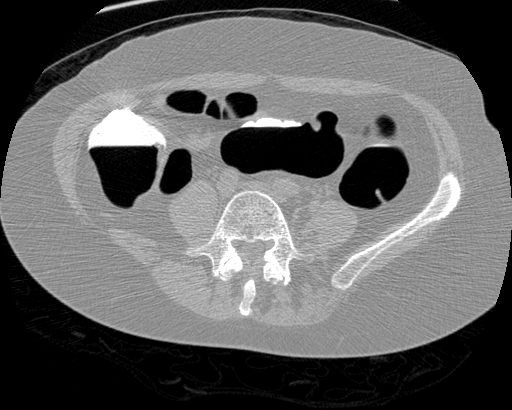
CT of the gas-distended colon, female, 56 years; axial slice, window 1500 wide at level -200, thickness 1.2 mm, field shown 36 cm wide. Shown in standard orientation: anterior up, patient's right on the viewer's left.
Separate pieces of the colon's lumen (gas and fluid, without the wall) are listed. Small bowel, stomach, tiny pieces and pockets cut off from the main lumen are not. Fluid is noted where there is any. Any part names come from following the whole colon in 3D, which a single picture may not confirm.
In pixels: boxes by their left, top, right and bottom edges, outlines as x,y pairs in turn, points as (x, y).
Patient prone (lying on the front): fluid settles along the front wall.
Height: about 1 cm below the top of the iliac crests. 4 separate pieces of colon lumen.
Cecum, on the patient's right, at (l=89, t=109, r=158, b=206): 4.6 cm wide, 45% of it is fluid, tagged bright, near 750 HU, up to 29 mm deep, fluid at (l=89, t=109, r=158, b=149). Sigmoid colon, near the midline, at (l=221, t=112, r=343, b=177): 3.5 cm wide, about 10% fluid, tagged bright, near 940 HU, up to 8 mm deep, fluid at (l=242, t=118, r=300, b=129). Sigmoid-descending junction, on the patient's left, at (l=339, t=148, r=408, b=208): 2.9 cm wide. Sigmoid-descending junction, on the patient's left, at (l=379, t=118, r=393, b=132): 0.7 cm wide.